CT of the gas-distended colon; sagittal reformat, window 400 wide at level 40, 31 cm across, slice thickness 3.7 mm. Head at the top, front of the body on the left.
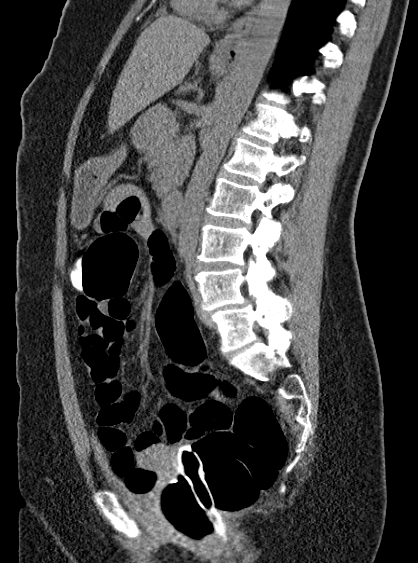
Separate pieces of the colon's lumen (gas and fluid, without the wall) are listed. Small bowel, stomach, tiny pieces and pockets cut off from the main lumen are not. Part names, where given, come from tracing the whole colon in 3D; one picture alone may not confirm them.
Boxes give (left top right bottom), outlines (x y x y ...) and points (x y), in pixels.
Patient prone (lying on the front): fluid settles along the front wall.
The plane lies 1 cm left of the midline. The open lumen of the colon shows in 6 places.
Transverse colon at (71 234 137 297): 3.7 cm wide, fluid fills about 10%, tagged bright, near 550 HU, up to 10 mm deep, fluid at (71 258 84 291). Sigmoid colon at outline (177 283 186 293 191 318 203 346 204 356 196 364 174 359 167 351 157 328 160 307): 2.7 cm wide, gas only. Rectum at outline (181 478 188 486 193 501 201 510 201 515 211 526 210 530 198 536 191 535 180 529 170 519 164 506 165 493 171 485 180 483): 2.2 cm wide, gas-filled; some tagged residue lies along the wall. Sigmoid colon at outline (170 367 173 367 188 375 204 376 209 382 204 394 198 397 186 398 175 393 166 374 167 369): 1.7 cm wide, gas only. Loop of colon at outline (185 452 190 453 195 459 195 475 208 495 208 505 204 503 196 490 195 483 192 478 187 474 183 458): 0.8 cm wide, gas, with bright residue at its wall. Rectum near the sigmoid colon at outline (250 398 261 400 274 418 284 440 285 454 265 488 241 458 230 455 246 471 256 494 246 505 225 509 216 505 205 464 193 444 227 432 256 451 256 445 235 429 237 412): 2.9 cm wide, gas-filled; some tagged residue lies along the wall.